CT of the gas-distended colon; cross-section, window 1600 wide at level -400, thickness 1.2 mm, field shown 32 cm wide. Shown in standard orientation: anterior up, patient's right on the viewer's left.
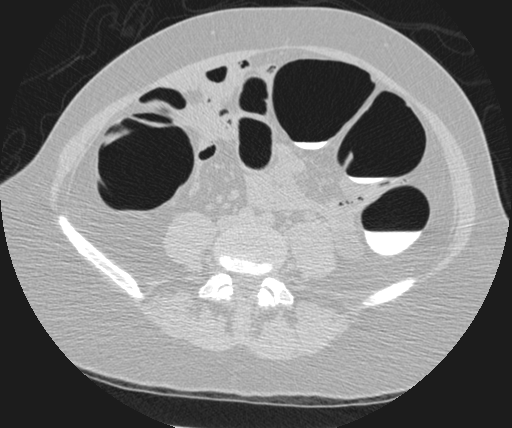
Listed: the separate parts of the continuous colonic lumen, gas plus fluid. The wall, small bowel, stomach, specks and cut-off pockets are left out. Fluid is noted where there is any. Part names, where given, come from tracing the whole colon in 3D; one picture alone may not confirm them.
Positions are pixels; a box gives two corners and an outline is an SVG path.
The fluid lies against the posterior wall of the bowel, so the patient is supine.
Height: at the iliac crests. The open lumen of the colon shows in 7 places.
| Part | Side | Place | Width | Content |
| --- | --- | --- | --- | --- |
| ascending colon | on the patient's right | x1=99 y1=119 x2=192 y2=209 | 4.8 cm | gas |
| ascending colon | on the patient's right | x1=134 y1=114 x2=170 y2=122 | 0.5 cm | gas |
| sigmoid colon | near the midline | x1=239 y1=118 x2=270 y2=167 | 1.9 cm | gas |
| sigmoid colon | near the midline | x1=240 y1=78 x2=266 y2=113 | 1.5 cm | gas |
| transverse colon | on the patient's left | x1=273 y1=60 x2=374 y2=148 | 4.9 cm | a little fluid, contrast-tagged, about 1370 HU, up to 6 mm deep, fluid at x1=295 y1=140 x2=326 y2=148 |
| transverse colon | on the patient's left | x1=338 y1=92 x2=424 y2=182 | 4.5 cm | 5% of it is fluid, contrast-tagged, about 700 HU, up to 5 mm deep, fluid at x1=349 y1=175 x2=385 y2=182 |
| descending colon near the sigmoid colon | on the patient's left | x1=362 y1=187 x2=428 y2=254 | 3.5 cm | fluid fills about 30%, tagged bright, near 740 HU, up to 16 mm deep, fluid at x1=365 y1=229 x2=420 y2=254 |